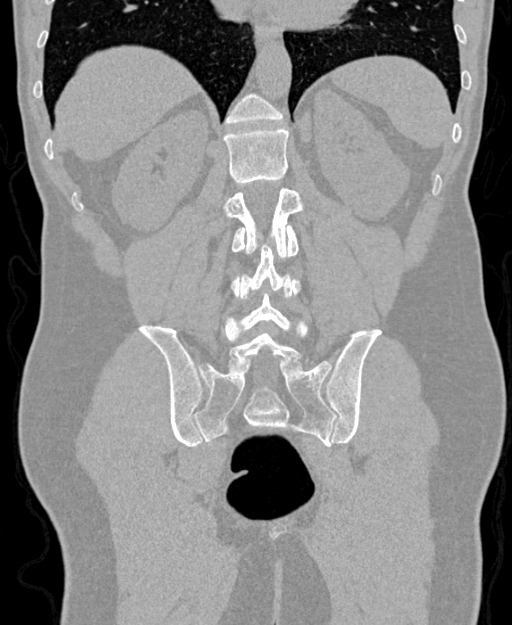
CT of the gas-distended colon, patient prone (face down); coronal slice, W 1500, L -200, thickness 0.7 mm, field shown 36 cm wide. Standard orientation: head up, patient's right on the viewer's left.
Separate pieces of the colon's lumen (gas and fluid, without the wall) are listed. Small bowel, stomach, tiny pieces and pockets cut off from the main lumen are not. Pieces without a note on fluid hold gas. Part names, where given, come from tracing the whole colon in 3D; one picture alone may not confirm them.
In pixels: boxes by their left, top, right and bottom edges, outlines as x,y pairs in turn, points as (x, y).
One piece of colon lumen.
1. Rectum, near the midline: (l=227, t=436, r=313, b=519); 4.4 cm wide.